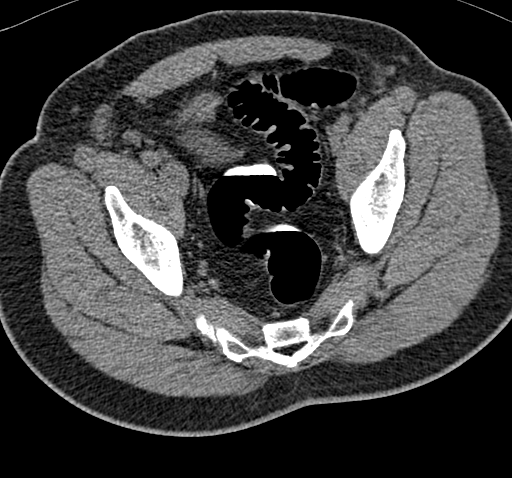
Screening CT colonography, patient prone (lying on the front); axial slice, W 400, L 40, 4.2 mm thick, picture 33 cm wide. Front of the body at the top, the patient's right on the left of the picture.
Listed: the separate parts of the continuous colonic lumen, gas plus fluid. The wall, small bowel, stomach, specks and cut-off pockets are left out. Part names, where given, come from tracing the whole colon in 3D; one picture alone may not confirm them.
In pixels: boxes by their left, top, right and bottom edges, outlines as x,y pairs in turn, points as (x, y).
Height: about 10 cm below the top of the iliac crests. Colon lumen: 3 pieces.
Sigmoid colon, near the midline, at outline (245,84,259,86,258,94,303,120,295,130,313,133,316,147,310,153,318,158,310,162,319,166,318,176,315,185,304,183,310,193,293,208,271,209,244,197,244,221,226,238,214,224,210,202,225,174,267,165,282,183,284,171,296,168,278,160,287,158,292,143,269,141,278,130,275,121,258,128,260,115,245,124,249,113,235,114,245,101,230,98): 2.2 cm wide, 5% of it is fluid, tagged (650 HU), up to 8 mm deep, fluid at (l=225, t=165, r=275, b=177). Upper rectum or lowest sigmoid colon at (l=262, t=226, r=319, b=300): 3.0 cm wide, about 5% fluid, contrast-tagged, about 340 HU, up to 6 mm deep, fluid at (l=266, t=226, r=299, b=234). Sigmoid colon, on the patient's left, at (l=282, t=70, r=354, b=104): 1.9 cm wide, gas-filled, no fluid.
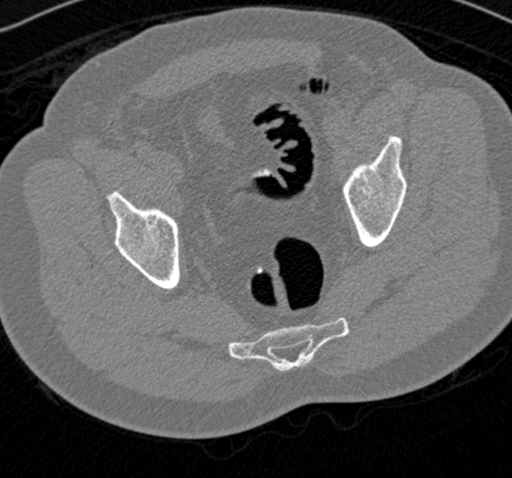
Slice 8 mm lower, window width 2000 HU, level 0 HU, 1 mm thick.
3 separate pieces of colon lumen.
Rectum near the sigmoid colon, near the midline, at (l=252, t=273, r=274, b=304): 1.2 cm wide, gas-filled, no fluid. Sigmoid colon, on the patient's left, at outline (274,105,275,110,286,111,299,120,297,126,302,128,309,138,312,154,309,178,302,189,289,196,269,196,259,188,253,175,258,171,268,170,271,177,282,188,287,189,288,184,278,169,288,173,297,169,294,164,281,158,288,155,285,150,291,150,299,144,298,140,289,138,276,148,282,138,267,137,269,130,276,129,284,123,284,117,281,115,258,124,254,122,259,114): 1.3 cm wide, 5% of it is fluid, tagged bright, near 500 HU, up to 6 mm deep, fluid at (l=253, t=169, r=271, b=178). Upper rectum or lowest sigmoid colon at (l=275, t=239, r=322, b=309): 2.6 cm wide, no fluid.
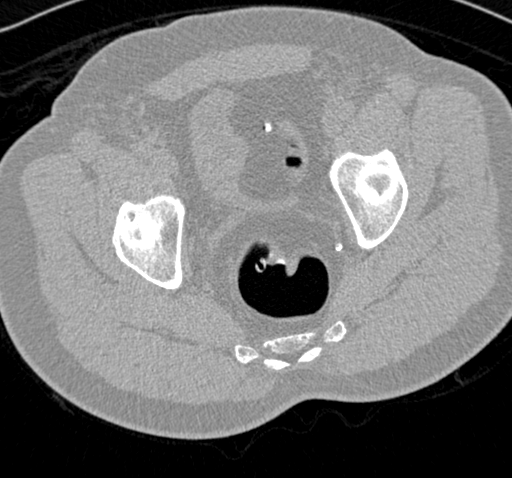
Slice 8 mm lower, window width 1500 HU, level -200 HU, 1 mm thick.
The open lumen of the colon shows in one place.
Rectum near the sigmoid colon, near the midline, at (l=239, t=248, r=327, b=316): 2.8 cm wide, gas-filled; some tagged residue lies along the wall.